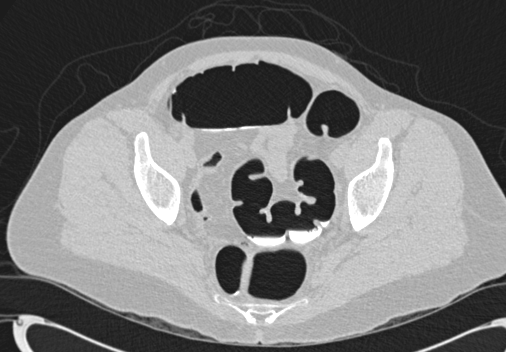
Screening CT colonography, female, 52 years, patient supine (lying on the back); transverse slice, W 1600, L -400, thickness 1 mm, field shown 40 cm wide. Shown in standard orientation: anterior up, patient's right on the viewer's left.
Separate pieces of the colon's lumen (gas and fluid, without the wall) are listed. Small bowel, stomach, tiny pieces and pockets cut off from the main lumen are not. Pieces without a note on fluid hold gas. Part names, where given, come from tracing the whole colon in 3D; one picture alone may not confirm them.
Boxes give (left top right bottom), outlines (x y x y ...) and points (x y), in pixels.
Height: about 12 cm below the top of the iliac crests. The open lumen of the colon shows in 5 places.
1. Transverse colon, across the midline: (172 61 311 131); 4.9 cm wide; under 5% fluid, tagged (230 HU), up to 4 mm deep, fluid at (240 125 258 129) and (219 127 235 131).
2. Sigmoid colon, near the midline: (216 246 245 293); 2.0 cm wide.
3. Sigmoid colon, near the midline: outline (302 159 321 161 331 174 334 206 329 218 314 217 313 227 289 227 282 234 247 233 233 211 244 203 232 196 236 171 249 161 261 163 263 170 249 173 247 177 251 181 266 178 271 184 268 201 258 210 269 224 273 218 271 208 279 202 293 203 296 216 301 214 301 203 310 206 316 202 315 196 299 190 304 181 294 176 295 167); 2.3 cm wide; gas-filled; some tagged residue lies along the wall.
4. Rectosigmoid region, near the midline: (249 250 305 299); 3.6 cm wide.
5. Sigmoid colon, on the patient's left: (307 91 358 136); 2.7 cm wide.